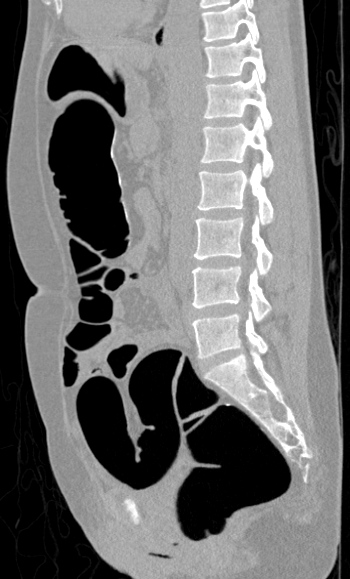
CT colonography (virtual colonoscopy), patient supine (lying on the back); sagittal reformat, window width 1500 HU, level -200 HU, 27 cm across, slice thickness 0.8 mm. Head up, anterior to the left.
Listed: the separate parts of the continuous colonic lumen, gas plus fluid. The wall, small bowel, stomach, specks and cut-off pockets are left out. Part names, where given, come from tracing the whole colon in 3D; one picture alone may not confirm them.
Boxes give (left top right bottom), outlines (x y x y ...) and points (x y), in pixels.
The plane lies 1 cm left of the midline. Colon lumen: 4 pieces.
Transverse colon running into the hepatic flexure at (49 99 128 257): 4.7 cm wide, under 5% fluid, tagged (410 HU), up to 3 mm deep, fluid at (118 177 121 186). Sigmoid colon at outline (165 349 181 354 170 382 179 440 175 456 162 476 137 489 116 478 95 456 78 417 77 398 90 378 104 377 115 385 126 434 138 463 143 450 138 440 145 429 156 427 142 421 130 395 130 378 143 359): 3.6 cm wide, gas-filled, no fluid. Rectosigmoid region at outline (186 358 197 378 207 389 214 392 217 399 214 403 193 411 182 418 179 413 176 396 178 380): 2.4 cm wide, no fluid. Rectum near the sigmoid colon at outline (220 406 236 408 258 427 284 459 290 480 281 494 235 509 224 518 219 532 211 533 206 528 203 537 194 539 185 534 179 520 179 492 194 468 222 466 198 461 187 436): 5.0 cm wide, gas-filled, no fluid.